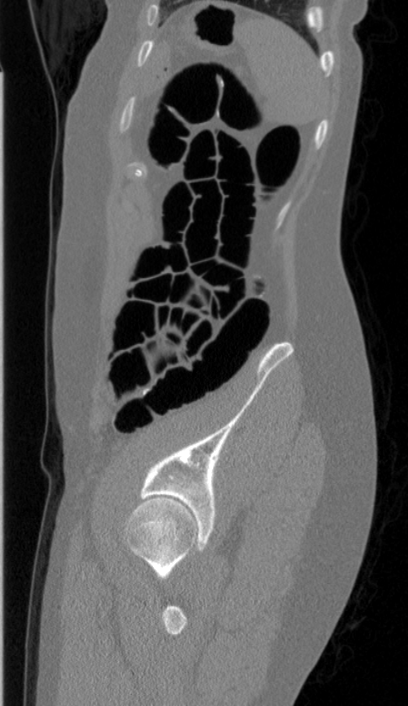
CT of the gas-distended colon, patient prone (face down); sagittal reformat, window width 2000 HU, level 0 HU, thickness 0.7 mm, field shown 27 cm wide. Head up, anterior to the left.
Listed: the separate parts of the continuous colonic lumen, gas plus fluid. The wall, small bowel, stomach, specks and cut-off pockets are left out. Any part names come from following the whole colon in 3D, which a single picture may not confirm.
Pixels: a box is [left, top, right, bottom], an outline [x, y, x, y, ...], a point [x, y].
The plane lies 10 cm left of the midline. 3 separate pieces of colon lumen.
| Part | Place | Width | Content |
| --- | --- | --- | --- |
| descending colon near the sigmoid colon | outline [250, 299, 264, 302, 268, 322, 261, 338, 246, 351, 245, 360, 226, 381, 187, 403, 168, 407, 162, 414, 145, 404, 150, 421, 134, 426, 131, 431, 117, 427, 115, 422, 122, 408, 128, 402, 142, 400, 168, 371, 181, 367, 191, 372, 193, 363, 203, 360, 203, 351] | 2.5 cm | gas-filled, no fluid |
| stretch from the descending colon to the transverse colon | outline [196, 65, 216, 65, 232, 74, 253, 102, 257, 122, 237, 128, 223, 120, 220, 106, 225, 82, 222, 74, 216, 72, 216, 103, 206, 120, 191, 122, 174, 106, 163, 104, 188, 133, 176, 137, 185, 144, 179, 159, 162, 164, 154, 158, 149, 145, 160, 105, 172, 80] | 3.1 cm | no fluid |
| descending colon | [257, 127, 298, 186] | 2.5 cm | filled with gas |